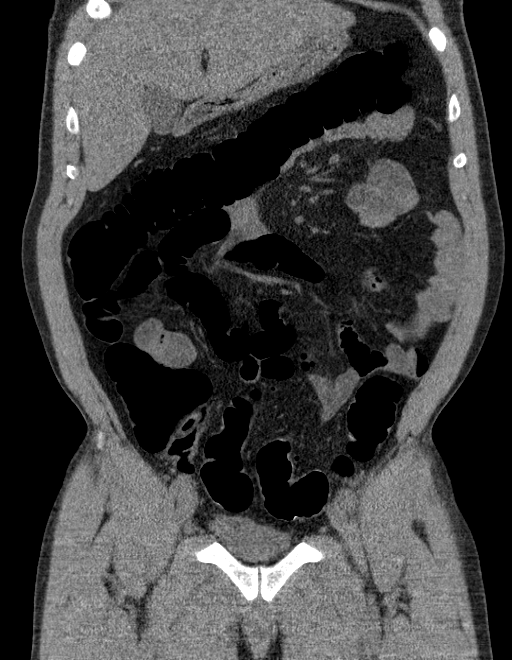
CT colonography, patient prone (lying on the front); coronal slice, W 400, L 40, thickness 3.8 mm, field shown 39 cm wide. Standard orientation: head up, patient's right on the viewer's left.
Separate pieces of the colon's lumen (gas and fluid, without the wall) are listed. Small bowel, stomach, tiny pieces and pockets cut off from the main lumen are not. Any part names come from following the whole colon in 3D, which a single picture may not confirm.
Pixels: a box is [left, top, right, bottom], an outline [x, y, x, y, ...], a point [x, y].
8 separate pieces of colon lumen.
Left colic (splenic) flexure running into the transverse colon, across the midline, at outline [389, 47, 405, 55, 395, 79, 402, 97, 393, 109, 379, 109, 375, 96, 373, 105, 358, 105, 351, 118, 322, 123, 319, 134, 286, 144, 289, 153, 282, 162, 270, 159, 278, 168, 275, 176, 263, 174, 260, 183, 253, 177, 241, 196, 229, 185, 229, 203, 219, 195, 219, 206, 206, 204, 201, 195, 201, 205, 194, 208, 188, 201, 190, 210, 182, 215, 172, 206, 174, 220, 166, 226, 151, 221, 153, 228, 143, 230, 108, 287, 82, 296, 76, 256, 69, 253, 80, 230, 99, 222, 120, 240, 106, 216, 112, 213, 122, 223, 116, 211, 121, 207, 135, 222, 126, 198, 139, 207, 134, 188, 148, 187, 155, 172, 165, 176, 181, 160, 201, 154, 216, 163, 218, 146, 246, 135, 269, 111, 287, 109, 296, 94, 308, 101, 310, 88, 321, 87, 331, 73, 339, 77, 348, 59, 367, 53, 384, 57]: 3.6 cm wide, gas only. Cecum, on the patient's right, at outline [119, 344, 135, 348, 154, 365, 174, 374, 178, 370, 197, 372, 210, 385, 204, 400, 174, 417, 164, 443, 157, 450, 142, 445, 130, 404, 119, 391, 120, 381, 108, 369, 107, 352]: 4.2 cm wide, gas only. Cecum, on the patient's right, at [171, 436, 192, 450]: 0.6 cm wide, no fluid. Sigmoid colon, on the patient's right, at outline [230, 409, 243, 414, 246, 420, 236, 456, 240, 464, 236, 473, 246, 477, 251, 495, 241, 508, 227, 507, 215, 499, 202, 475, 206, 465, 222, 462, 226, 458, 222, 455, 208, 455, 206, 448, 212, 438, 226, 432, 225, 413]: 2.5 cm wide, gas only. Sigmoid colon, near the midline, at [235, 400, 247, 412]: 0.5 cm wide, gas-filled, no fluid. Sigmoid colon, near the midline, at outline [276, 442, 286, 447, 284, 453, 289, 473, 284, 483, 287, 493, 314, 472, 322, 474, 325, 479, 324, 500, 317, 510, 308, 515, 279, 517, 266, 506, 267, 497, 258, 467, 259, 453]: 2.4 cm wide, no fluid. Sigmoid colon, on the patient's left, at [337, 458, 350, 472]: 0.7 cm wide, no fluid. Sigmoid colon near the descending colon, on the patient's left, at outline [377, 379, 385, 380, 397, 387, 396, 397, 391, 397, 389, 400, 394, 409, 392, 420, 386, 425, 381, 439, 368, 440, 372, 445, 367, 447, 369, 455, 361, 458, 350, 450, 351, 445, 363, 446, 361, 440, 364, 440, 350, 428, 349, 414, 352, 405, 360, 401, 357, 396, 359, 390]: 2.9 cm wide, filled with gas.